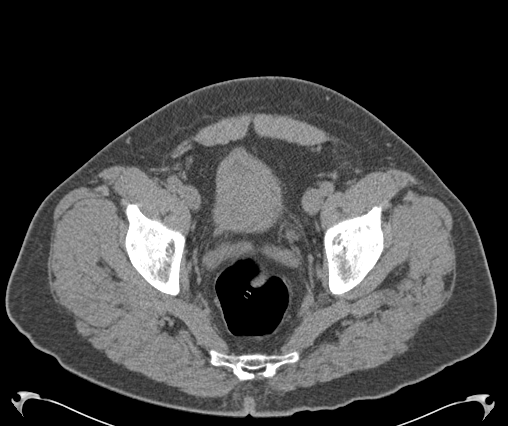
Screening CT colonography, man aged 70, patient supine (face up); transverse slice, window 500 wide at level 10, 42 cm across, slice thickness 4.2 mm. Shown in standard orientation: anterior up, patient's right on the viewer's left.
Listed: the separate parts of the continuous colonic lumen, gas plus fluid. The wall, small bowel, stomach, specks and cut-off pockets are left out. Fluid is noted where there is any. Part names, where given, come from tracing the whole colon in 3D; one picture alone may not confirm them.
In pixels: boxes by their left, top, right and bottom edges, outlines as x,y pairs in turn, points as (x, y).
Height: about 12 cm below the iliac crests. Colon lumen: one piece.
1. Rectum, near the midline: (l=217, t=264, r=286, b=333); 3.6 cm wide.